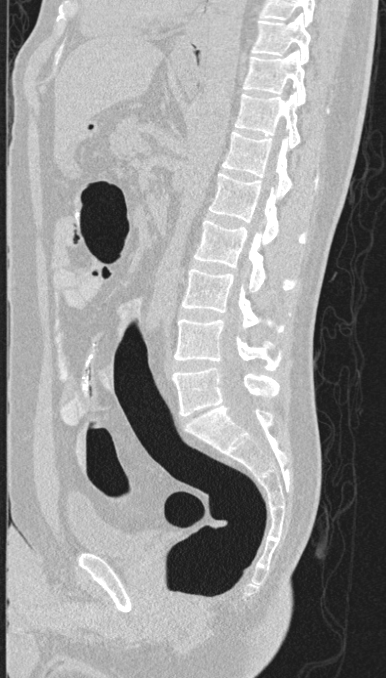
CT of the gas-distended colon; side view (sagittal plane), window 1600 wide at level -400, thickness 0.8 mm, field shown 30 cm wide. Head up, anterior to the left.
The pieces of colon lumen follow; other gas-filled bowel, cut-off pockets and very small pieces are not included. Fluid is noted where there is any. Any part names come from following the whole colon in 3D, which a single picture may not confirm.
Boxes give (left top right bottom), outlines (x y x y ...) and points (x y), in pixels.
Patient prone: fluid settles along the anterior wall.
The plane lies 1 cm left of the midline. Colon lumen: 4 pieces.
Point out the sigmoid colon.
Outline (83 428 87 432 89 428 103 428 107 431 111 437 115 456 127 479 126 492 117 496 106 494 90 479 87 470 81 469 76 440), 3.0 cm wide, fluid fills about 15%, near 100 HU, up to 9 mm deep, fluid at (76 428 86 470); stretch from the rectum to the sigmoid colon, outline (133 324 145 345 153 383 181 440 248 477 264 503 264 528 253 558 236 582 217 594 168 587 167 557 171 549 204 526 216 529 228 521 212 516 208 493 176 478 151 456 120 404 114 382 115 354), 5.1 cm wide; (165 492 203 526), 2.6 cm wide.
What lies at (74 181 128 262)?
Transverse colon, 3.9 cm wide, 5% of it is fluid, near 120 HU, up to 6 mm deep, fluid at (74 197 81 228).